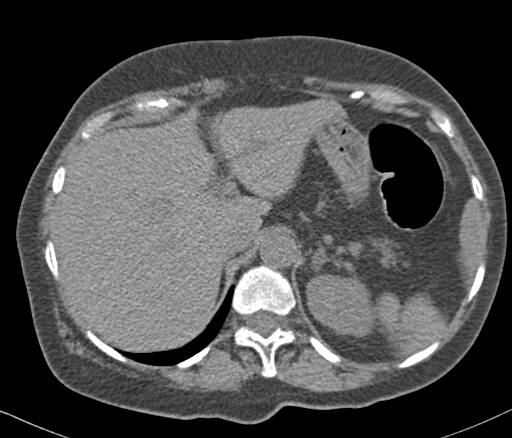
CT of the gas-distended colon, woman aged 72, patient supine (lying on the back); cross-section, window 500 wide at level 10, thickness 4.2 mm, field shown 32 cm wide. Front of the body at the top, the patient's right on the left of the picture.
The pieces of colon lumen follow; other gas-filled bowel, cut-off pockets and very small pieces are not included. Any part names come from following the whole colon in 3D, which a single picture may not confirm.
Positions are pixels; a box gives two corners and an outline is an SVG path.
Height: about 15 cm above the top of the iliac crests. Colon lumen: one piece.
1. Loop of colon, on the patient's left: x1=372 y1=127 x2=441 y2=226; 3.2 cm wide; gas only.